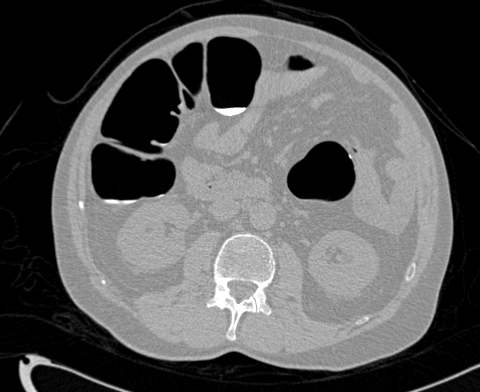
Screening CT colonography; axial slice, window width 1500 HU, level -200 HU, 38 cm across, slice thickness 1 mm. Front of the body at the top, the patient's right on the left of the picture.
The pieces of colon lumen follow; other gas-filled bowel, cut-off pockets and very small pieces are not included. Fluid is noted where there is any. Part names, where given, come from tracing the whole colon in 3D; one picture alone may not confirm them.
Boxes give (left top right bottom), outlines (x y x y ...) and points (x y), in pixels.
Position: supine (lying on the back), as the fluid layers on the posterior side.
The slice lies about 6 cm above the iliac crests. 6 separate pieces of colon lumen.
1. Colon, on the patient's right: (92 144 174 203); 4.0 cm wide; about 5% fluid, tagged (540 HU), up to 5 mm deep, fluid at (104 198 136 203).
2. Colon, on the patient's right: (101 59 179 152); 4.6 cm wide.
3. Colon, on the patient's right: (172 43 202 93); 2.1 cm wide.
4. Colon, on the patient's right: (183 90 193 108); 0.5 cm wide.
5. Colon, near the midline: (207 37 260 114); 4.1 cm wide; fluid fills about 5%, contrast-tagged, about 2230 HU, up to 6 mm deep, fluid at (216 107 245 114).
6. Colon, on the patient's left: (288 142 354 200); 4.1 cm wide.